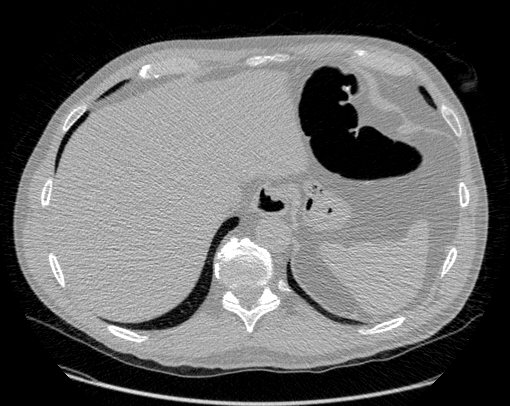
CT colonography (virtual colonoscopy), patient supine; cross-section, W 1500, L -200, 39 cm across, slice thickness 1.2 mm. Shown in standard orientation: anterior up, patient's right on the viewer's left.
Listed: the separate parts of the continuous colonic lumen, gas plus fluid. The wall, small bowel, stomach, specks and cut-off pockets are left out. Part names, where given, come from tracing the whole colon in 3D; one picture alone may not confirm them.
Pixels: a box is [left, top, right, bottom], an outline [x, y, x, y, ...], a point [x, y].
Level: about 18 cm above the top of the iliac crests. The open lumen of the colon shows in one place.
1. Splenic flexure running into the transverse colon, on the patient's left: outline [322, 67, 355, 78, 356, 90, 352, 93, 351, 84, 342, 84, 340, 88, 347, 98, 337, 101, 341, 106, 348, 103, 355, 110, 356, 126, 347, 131, 354, 132, 356, 139, 361, 128, 371, 127, 394, 143, 408, 145, 420, 156, 414, 169, 362, 179, 331, 171, 318, 160, 311, 146, 312, 137, 302, 128, 299, 104, 306, 82]; 3.5 cm wide; gas-filled, no fluid.
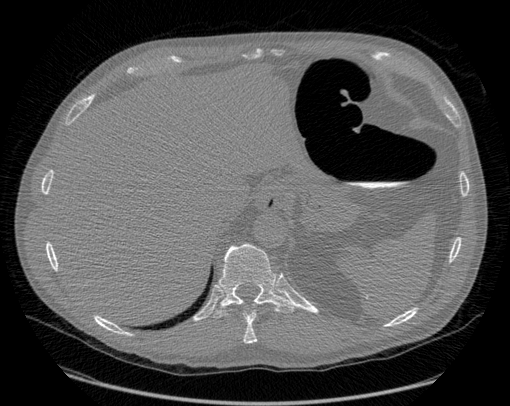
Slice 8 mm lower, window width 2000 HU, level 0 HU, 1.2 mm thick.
The open lumen of the colon shows in one place.
1. Splenic flexure running into the transverse colon, on the patient's left: outline [330, 59, 350, 62, 367, 76, 369, 92, 362, 100, 353, 100, 345, 88, 338, 91, 346, 99, 339, 103, 341, 107, 352, 104, 360, 110, 361, 121, 351, 130, 359, 134, 364, 125, 371, 125, 419, 141, 434, 152, 429, 169, 401, 185, 365, 187, 347, 184, 345, 179, 315, 164, 306, 147, 307, 138, 299, 129, 295, 108, 305, 72, 312, 64]; 4.5 cm wide; fluid fills about 5%, tagged bright, near 750 HU, up to 7 mm deep, fluid at [346, 179, 407, 187].
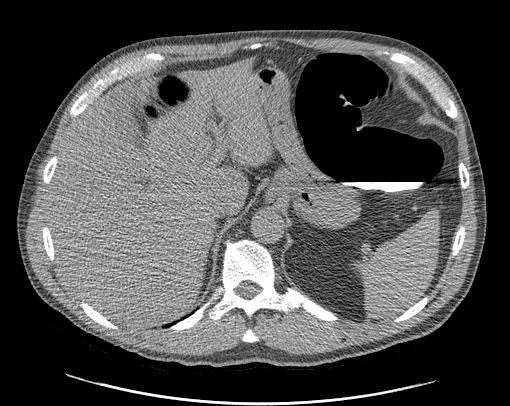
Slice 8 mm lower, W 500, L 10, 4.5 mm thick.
Colon lumen: 2 pieces.
1. Hepatic flexure, on the patient's right: [168, 81, 180, 94]; 0.7 cm wide; gas-filled, no fluid.
2. Splenic flexure running into the transverse colon, on the patient's left: outline [331, 54, 361, 57, 377, 68, 386, 81, 383, 91, 380, 93, 380, 83, 363, 104, 352, 102, 343, 92, 337, 94, 343, 101, 342, 108, 349, 106, 359, 112, 360, 123, 354, 129, 361, 133, 377, 128, 431, 142, 440, 149, 442, 157, 432, 176, 412, 188, 363, 188, 343, 183, 312, 159, 298, 124, 297, 92, 307, 66, 320, 56]; 4.6 cm wide; fluid fills about 5%, tagged (830 HU), up to 9 mm deep, fluid at [345, 179, 423, 190].